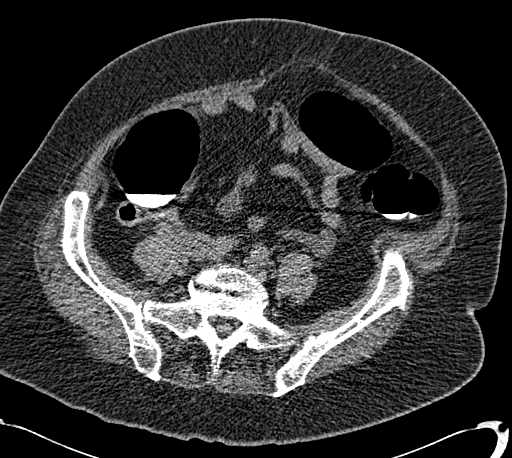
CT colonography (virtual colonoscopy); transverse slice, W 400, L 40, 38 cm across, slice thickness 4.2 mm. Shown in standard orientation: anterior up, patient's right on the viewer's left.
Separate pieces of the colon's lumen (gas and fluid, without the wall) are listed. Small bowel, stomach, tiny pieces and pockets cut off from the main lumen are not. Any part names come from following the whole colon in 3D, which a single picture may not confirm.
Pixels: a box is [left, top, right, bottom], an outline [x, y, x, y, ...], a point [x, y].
Patient supine (lying on the back): fluid settles along the posterior wall.
The slice lies about 4 cm below the top of the iliac crests. Colon lumen: 3 pieces.
1. Loop of colon, on the patient's right: [117, 111, 198, 206]; 5.3 cm wide; fluid fills about 10%, tagged (1890 HU), up to 11 mm deep, fluid at [128, 192, 175, 206].
2. Loop of colon, on the patient's left: [300, 94, 388, 168]; 4.2 cm wide; gas-filled, no fluid.
3. Loop of colon, on the patient's left: outline [395, 165, 406, 171, 407, 181, 416, 184, 419, 176, 428, 183, 436, 197, 432, 207, 418, 212, 416, 216, 399, 218, 387, 217, 383, 211, 376, 208, 375, 188, 371, 185, 366, 196, 366, 185, 380, 170]; 3.0 cm wide; about 5% fluid, tagged bright, near 670 HU, up to 7 mm deep, fluid at [384, 209, 417, 218].
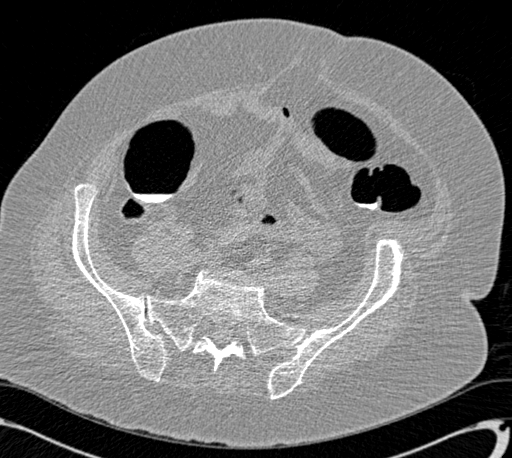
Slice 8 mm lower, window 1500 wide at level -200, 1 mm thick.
Colon lumen: 3 pieces.
1. Loop of colon, on the patient's right: [124, 121, 193, 201]; 4.6 cm wide; fluid fills about 5%, contrast-tagged, about 1450 HU, up to 7 mm deep, fluid at [134, 192, 172, 201].
2. Loop of colon, on the patient's left: [313, 108, 374, 160]; 3.0 cm wide; gas only.
3. Loop of colon, on the patient's left: [351, 165, 420, 211]; 2.5 cm wide; fluid fills about 5%, tagged bright, near 960 HU, up to 6 mm deep, fluid at [359, 201, 376, 208].
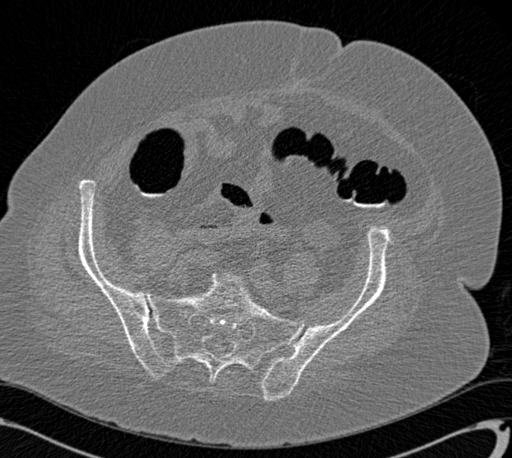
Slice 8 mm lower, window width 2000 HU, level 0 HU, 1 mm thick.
3 separate pieces of colon lumen.
1. Loop of colon, on the patient's right: [130, 129, 183, 197]; 3.6 cm wide; under 5% fluid, contrast-tagged, about 630 HU, up to 5 mm deep, fluid at [142, 191, 162, 197].
2. Loop of colon, on the patient's left: outline [289, 128, 301, 131, 304, 134, 304, 140, 307, 142, 317, 134, 327, 139, 333, 150, 329, 158, 333, 162, 335, 159, 344, 161, 342, 166, 345, 169, 341, 177, 338, 179, 339, 169, 331, 172, 333, 166, 329, 168, 328, 164, 319, 166, 316, 164, 317, 161, 309, 159, 307, 154, 290, 153, 281, 158, 277, 157, 273, 149, 276, 138, 282, 131]; 1.9 cm wide; gas only.
3. Loop of colon, on the patient's left: [337, 160, 405, 207]; 2.6 cm wide; fluid fills about 10%, tagged bright, near 720 HU, fluid at [350, 199, 387, 207].